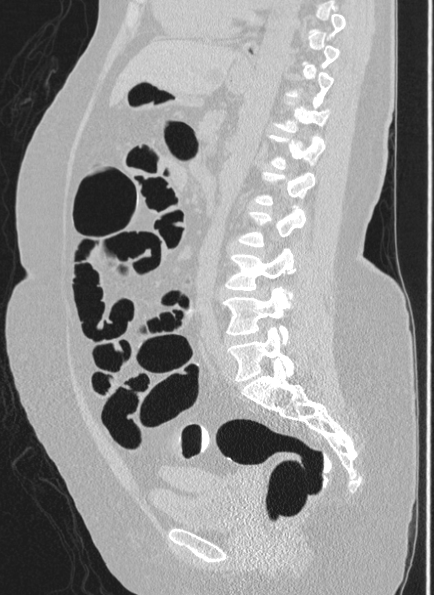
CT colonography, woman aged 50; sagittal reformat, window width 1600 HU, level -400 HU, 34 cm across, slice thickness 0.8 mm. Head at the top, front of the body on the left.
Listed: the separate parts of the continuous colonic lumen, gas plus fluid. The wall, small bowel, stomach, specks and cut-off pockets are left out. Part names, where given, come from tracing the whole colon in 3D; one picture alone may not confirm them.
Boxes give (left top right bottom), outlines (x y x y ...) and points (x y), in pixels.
Position: supine (face up), as the fluid layers on the posterior side.
The plane lies 2 cm left of the midline. The open lumen of the colon shows in 6 places.
1. Transverse colon: (73 169 135 236); 4.5 cm wide; no fluid.
2. Sigmoid colon: (137 335 191 372); 2.8 cm wide; gas only.
3. Sigmoid colon: outline (190 365 197 367 198 371 197 392 192 404 170 419 153 426 145 425 140 414 145 398 156 385 171 375 186 375 188 372 185 369); 2.8 cm wide; no fluid.
4. Transverse colon: (165 122 197 159); 2.2 cm wide; gas only.
5. Sigmoid colon: (182 425 208 457); 2.0 cm wide; about 25% fluid, contrast-tagged, about 770 HU, up to 8 mm deep, fluid at (199 426 208 452).
6. Rectum near the sigmoid colon: outline (234 420 261 424 325 455 330 468 318 473 327 478 325 485 315 493 307 493 296 513 279 513 272 518 266 501 272 473 289 461 304 470 303 458 293 451 276 451 258 463 233 460 219 448 217 434 224 424); 3.4 cm wide; a little fluid, tagged (770 HU), up to 8 mm deep, fluid at (321 456 330 472) and (321 476 327 486).